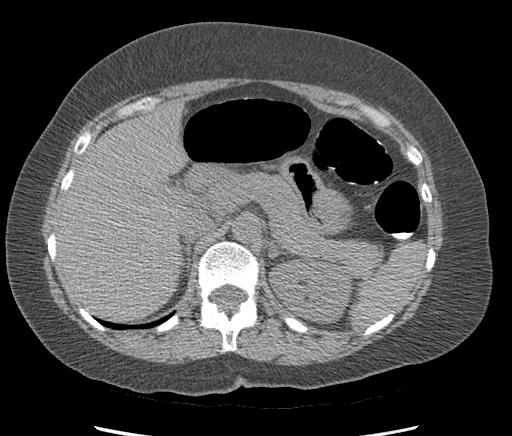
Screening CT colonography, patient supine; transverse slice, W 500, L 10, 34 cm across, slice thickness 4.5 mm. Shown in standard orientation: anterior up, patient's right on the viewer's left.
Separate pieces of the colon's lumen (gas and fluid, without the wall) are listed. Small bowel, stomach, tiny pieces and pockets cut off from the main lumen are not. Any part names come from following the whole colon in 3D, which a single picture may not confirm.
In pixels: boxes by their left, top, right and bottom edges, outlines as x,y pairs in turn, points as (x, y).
The slice lies about 11 cm above the top of the iliac crests. Colon lumen: 3 pieces.
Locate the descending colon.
On the patient's left, (l=376, t=182, r=418, b=231), 2.7 cm wide, gas-filled; some tagged residue lies along the wall.
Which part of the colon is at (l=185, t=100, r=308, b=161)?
Transverse colon running into the hepatic flexure, 4.0 cm wide, filled with gas.
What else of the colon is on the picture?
Transverse colon, on the patient's left, outline (335,119,346,120,381,147,380,158,383,160,386,157,390,167,384,176,369,182,349,180,337,171,342,164,339,159,333,165,328,163,318,147,318,139,324,127), 2.6 cm wide, filled with gas.